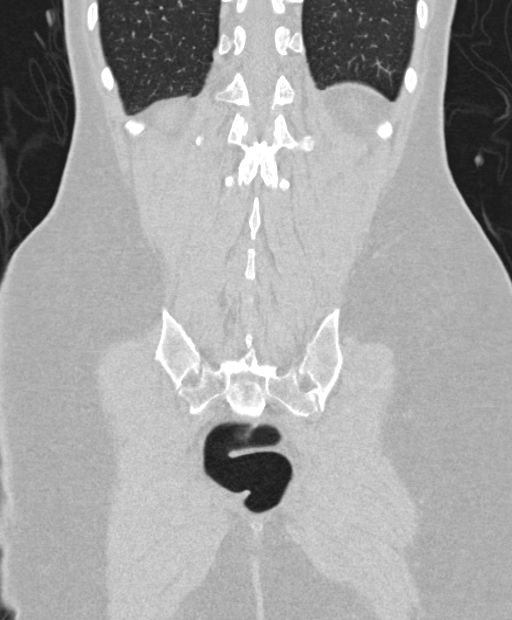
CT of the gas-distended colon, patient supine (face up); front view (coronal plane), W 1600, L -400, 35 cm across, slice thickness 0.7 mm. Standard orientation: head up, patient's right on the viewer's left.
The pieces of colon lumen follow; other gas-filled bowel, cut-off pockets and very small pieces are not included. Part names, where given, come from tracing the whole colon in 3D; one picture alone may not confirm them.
Positions are pixels; a box gives two corners and an outline is an SVG path.
One piece of colon lumen.
1. Rectum near the sigmoid colon, near the midline: outline M248 422H254L258 428L274 429L277 440L273 444L230 447L227 456L234 459L255 453H275L284 457L290 466L289 479L277 503L258 511L246 506L241 490L223 486L207 473L205 466L206 442L213 430L241 423L237 428L240 429Z; 3.4 cm wide; a little fluid, fluid at x1=242 y1=489 x2=249 y2=499.